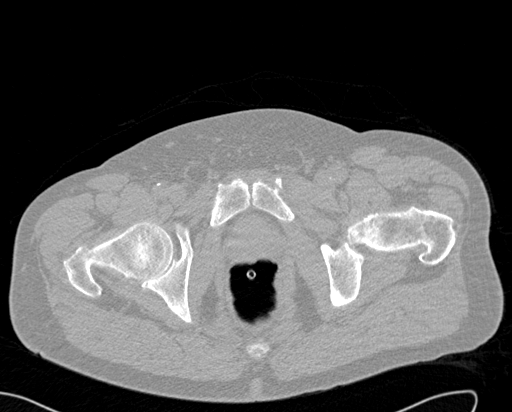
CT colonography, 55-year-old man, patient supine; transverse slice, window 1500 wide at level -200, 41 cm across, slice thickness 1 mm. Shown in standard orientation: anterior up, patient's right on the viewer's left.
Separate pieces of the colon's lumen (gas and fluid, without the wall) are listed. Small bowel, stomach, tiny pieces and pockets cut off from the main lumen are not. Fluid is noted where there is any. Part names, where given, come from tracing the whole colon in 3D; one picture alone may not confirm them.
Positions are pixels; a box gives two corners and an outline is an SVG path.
Height: about 17 cm below the iliac crests. The open lumen of the colon shows in one place.
Rectum, near the midline, at x1=231 y1=261 x2=276 y2=320: 3.2 cm wide.